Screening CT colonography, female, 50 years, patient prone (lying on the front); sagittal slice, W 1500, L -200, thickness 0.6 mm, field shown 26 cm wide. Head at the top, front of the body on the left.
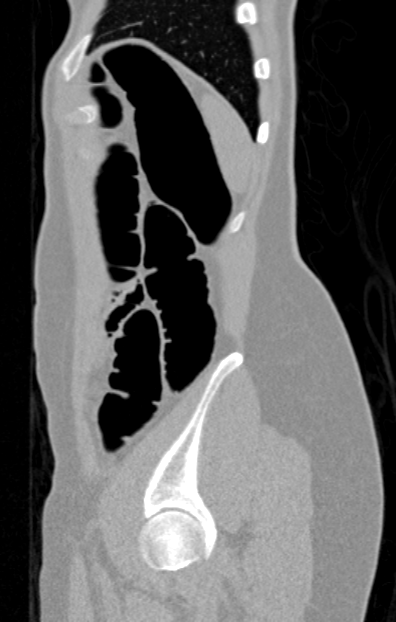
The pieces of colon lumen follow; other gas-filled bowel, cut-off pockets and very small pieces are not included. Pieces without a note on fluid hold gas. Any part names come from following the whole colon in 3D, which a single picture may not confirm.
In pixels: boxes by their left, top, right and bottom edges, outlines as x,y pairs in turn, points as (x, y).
The plane lies 11 cm left of the midline. Colon lumen: 7 pieces.
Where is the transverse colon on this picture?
Left colic (splenic) flexure running into the transverse colon, outline (97,87,104,88,109,95,114,96,117,99,120,105,121,115,118,122,113,126,104,125,101,114,101,105,97,96,93,92), 1.3 cm wide; (l=96, t=146, r=139, b=266), 2.6 cm wide; (l=109, t=267, r=134, b=281), 0.9 cm wide.
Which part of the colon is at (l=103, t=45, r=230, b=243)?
Descending colon running into the left colic (splenic) flexure, 4.6 cm wide.
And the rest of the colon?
Left colic (splenic) flexure, (l=91, t=64, r=104, b=81), 0.8 cm wide.
Sigmoid colon, outline (139,310,152,313,157,326,160,395,150,402,155,410,149,418,130,435,121,435,119,446,108,449,99,424,99,411,106,394,122,399,130,396,128,391,111,387,109,377,112,372,120,371,114,367,118,356,115,341,126,336,124,326), 2.6 cm wide.
Sigmoid colon near the descending colon, outline (154,205,164,206,175,214,183,223,185,235,192,240,194,250,185,258,202,264,206,303,215,323,209,359,180,390,174,390,166,376,165,346,172,340,165,336,162,309,157,306,158,299,149,294,145,281,158,270,144,264,145,216), 3.3 cm wide.